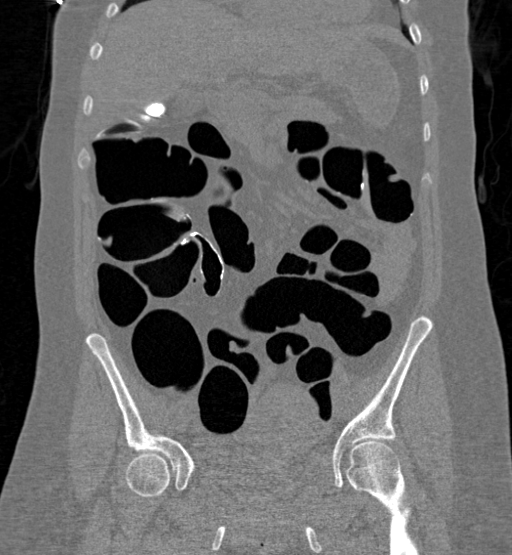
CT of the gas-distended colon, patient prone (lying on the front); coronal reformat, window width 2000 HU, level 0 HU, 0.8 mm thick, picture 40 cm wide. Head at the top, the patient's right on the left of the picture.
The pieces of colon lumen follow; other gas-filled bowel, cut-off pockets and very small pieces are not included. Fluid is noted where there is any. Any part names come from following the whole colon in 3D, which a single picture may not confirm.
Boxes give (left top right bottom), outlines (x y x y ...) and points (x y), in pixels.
12 separate pieces of colon lumen.
| Part | Side | Place | Width | Content |
| --- | --- | --- | --- | --- |
| transverse colon | on the patient's right | (93 138 206 203) | 4.5 cm | gas, with bright residue at its wall |
| transverse colon near the right colic (hepatic) flexure | on the patient's right | (97 122 139 135) | 0.9 cm | part gas, part fluid |
| cecum near the ascending colon | on the patient's right | (98 205 190 260) | 4.1 cm | gas-filled; some tagged residue lies along the wall |
| sigmoid colon | on the patient's right | (98 263 146 326) | 3.3 cm | gas |
| sigmoid colon | on the patient's right | (132 309 202 389) | 5.1 cm | gas |
| cecum | on the patient's right | outline (190 242 196 245 198 252 186 284 173 295 154 295 149 286 135 273 135 267 165 258 178 246 184 246) | 3.0 cm | gas, with bright residue at its wall |
| transverse colon near the right colic (hepatic) flexure | on the patient's right | outline (155 101 161 102 163 107 165 108 165 111 160 115 152 115 150 120 144 120 141 118 140 115 146 114 144 111 145 106) | 1.1 cm | filled with fluid, tagged bright, near 1860 HU |
| sigmoid colon | on the patient's right | (198 366 247 432) | 3.8 cm | gas |
| sigmoid colon near the descending colon | on the patient's left | outline (280 276 320 281 349 295 364 308 360 315 363 318 373 311 386 314 390 322 388 334 355 355 343 351 321 322 311 320 303 312 298 314 296 323 276 325 273 331 248 327 242 314 247 300 258 288) | 3.6 cm | gas |
| transverse colon | on the patient's left | (299 158 319 179) | 1.5 cm | gas |
| transverse colon | on the patient's left | (323 147 362 197) | 3.0 cm | gas-filled; some tagged residue lies along the wall |
| transverse colon | on the patient's left | outline (369 153 381 156 383 162 394 170 395 172 386 178 389 182 403 180 408 184 412 210 406 218 392 221 376 215 371 201 366 156) | 3.0 cm | gas |